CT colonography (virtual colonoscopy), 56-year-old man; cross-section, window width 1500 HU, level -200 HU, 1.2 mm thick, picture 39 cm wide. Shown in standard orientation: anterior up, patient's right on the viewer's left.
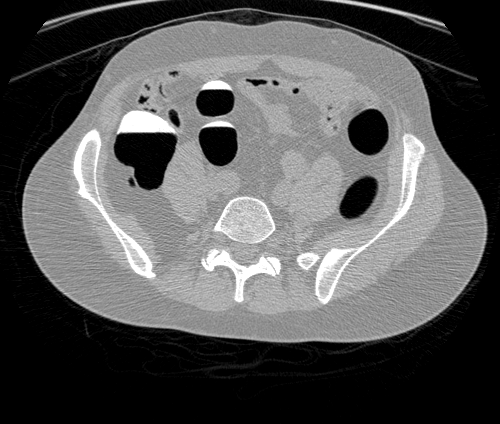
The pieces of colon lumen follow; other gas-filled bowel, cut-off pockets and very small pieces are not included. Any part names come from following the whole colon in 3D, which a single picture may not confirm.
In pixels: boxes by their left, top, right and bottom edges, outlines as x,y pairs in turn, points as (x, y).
The fluid lies against the anterior wall of the bowel, so the patient is prone.
The slice lies about 4 cm below the top of the iliac crests. 5 separate pieces of colon lumen.
1. Cecum, on the patient's right: (l=114, t=110, r=176, b=189); 4.4 cm wide; about 30% fluid, tagged bright, near 730 HU, up to 20 mm deep, fluid at (l=117, t=110, r=174, b=135).
2. Sigmoid colon, on the patient's right: (l=197, t=81, r=233, b=115); 2.7 cm wide; about 20% fluid, contrast-tagged, about 1100 HU, up to 9 mm deep, fluid at (l=201, t=81, r=230, b=91).
3. Sigmoid colon, on the patient's right: (l=199, t=127, r=236, b=165); 2.7 cm wide; gas-filled; some tagged residue lies along the wall.
4. Junction of the sigmoid and descending colon, on the patient's left: outline (367,177,374,179,376,187,373,190,374,195,371,202,361,213,356,216,346,217,342,214,343,213,340,208,348,189,357,181); 2.0 cm wide; gas-filled, no fluid.
5. Sigmoid colon, on the patient's left: (l=348, t=109, r=387, b=154); 3.1 cm wide; filled with gas.
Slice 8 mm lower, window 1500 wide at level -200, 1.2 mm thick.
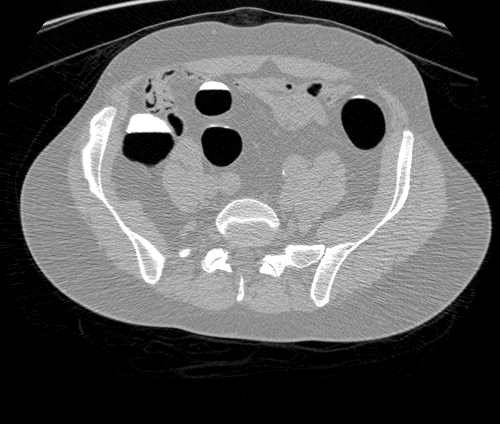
Colon lumen: 4 pieces.
1. Cecum, on the patient's right: (l=123, t=114, r=173, b=164); 3.6 cm wide; fluid fills about 35%, tagged bright, near 730 HU, up to 16 mm deep, fluid at (l=126, t=114, r=169, b=134).
2. Sigmoid colon, on the patient's right: (l=195, t=82, r=230, b=114); 2.6 cm wide; about 20% fluid, tagged (1590 HU), up to 7 mm deep, fluid at (l=200, t=82, r=227, b=90).
3. Sigmoid colon, on the patient's right: (l=202, t=128, r=241, b=165); 2.8 cm wide; gas only.
4. Sigmoid colon, on the patient's left: (l=342, t=95, r=384, b=148); 3.1 cm wide; filled with gas.
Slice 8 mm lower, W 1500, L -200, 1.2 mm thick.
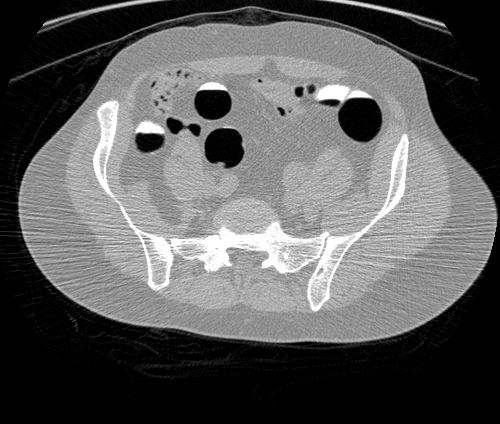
The open lumen of the colon shows in 4 places.
1. Cecum, on the patient's right: (l=136, t=122, r=162, b=151); 2.0 cm wide; about 40% fluid, contrast-tagged, about 690 HU, up to 11 mm deep, fluid at (l=136, t=122, r=162, b=135).
2. Sigmoid colon, on the patient's right: (l=195, t=83, r=230, b=118); 2.6 cm wide; about 15% fluid, contrast-tagged, about 1630 HU, up to 7 mm deep, fluid at (l=199, t=83, r=225, b=91).
3. Sigmoid colon, near the midline: (l=205, t=129, r=243, b=167); 2.6 cm wide; gas-filled, no fluid.
4. Sigmoid colon, on the patient's left: outline (329,85,345,86,352,91,361,91,371,96,370,99,375,102,380,112,380,125,369,140,357,140,342,128,339,111,345,104,344,100,339,99,337,103,331,105,325,103,324,99,322,102,317,98,318,91); 3.2 cm wide; fluid fills about 30%, tagged (750 HU), up to 14 mm deep, fluid at (l=317, t=85, r=371, b=102).